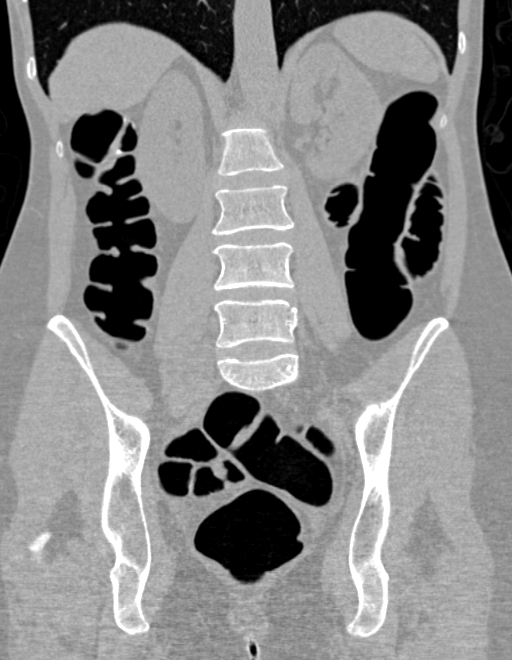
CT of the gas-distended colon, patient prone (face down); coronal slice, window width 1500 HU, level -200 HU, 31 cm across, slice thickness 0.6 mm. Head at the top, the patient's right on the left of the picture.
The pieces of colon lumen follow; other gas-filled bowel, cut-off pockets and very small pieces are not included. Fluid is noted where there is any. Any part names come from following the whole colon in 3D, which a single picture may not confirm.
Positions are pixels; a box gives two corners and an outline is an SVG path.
The open lumen of the colon shows in 9 places.
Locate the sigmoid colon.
Near the midline, outline M226 393L247 395L257 402L258 409L251 421L240 427L228 445L224 447L219 445L205 429L204 419L215 399Z, 2.2 cm wide; near the midline, outline M267 416L278 428L275 444L288 436L327 468L331 489L328 499L321 505L303 501L283 487L256 478L236 457L234 452L249 441Z, 2.8 cm wide; on the patient's left, x1=306 y1=427 x2=332 y2=453, 0.8 cm wide.
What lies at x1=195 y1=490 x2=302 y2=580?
Rectum, 4.7 cm wide.
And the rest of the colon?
Hepatic flexure, on the patient's right, x1=71 y1=110 x2=121 y2=161, 2.3 cm wide.
Hepatic flexure, on the patient's right, x1=76 y1=162 x2=92 y2=176, 0.7 cm wide.
Ascending colon near the cecum, on the patient's right, outline M126 156L133 158V171L114 184L137 181L140 191L126 199L144 197L148 208L123 223L149 220L155 236L149 248L128 247L153 255L156 263L155 272L138 281L152 298L149 316L132 321L144 329L138 340L104 330L95 318L104 321L107 315L88 308L84 298L88 286L113 290L110 282L90 278L96 257L120 256L116 245L100 248L93 231L113 222L94 223L87 206L98 192L113 193L101 177Z, 2.3 cm wide.
Hepatic flexure, on the patient's right, x1=122 y1=125 x2=136 y2=151, 0.8 cm wide.
Descending colon near the left colic (splenic) flexure, on the patient's left, outline M413 92L430 94L436 107L427 120L434 133L432 159L419 179L410 184L402 228L391 244L392 261L406 282L399 286L409 290L411 304L390 332L369 338L355 325L349 305L345 274L356 269L346 264L349 233L364 209L366 178L376 175L371 165L387 109Z, 3.5 cm wide.